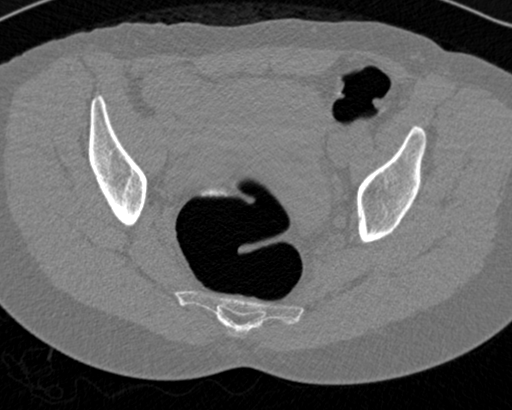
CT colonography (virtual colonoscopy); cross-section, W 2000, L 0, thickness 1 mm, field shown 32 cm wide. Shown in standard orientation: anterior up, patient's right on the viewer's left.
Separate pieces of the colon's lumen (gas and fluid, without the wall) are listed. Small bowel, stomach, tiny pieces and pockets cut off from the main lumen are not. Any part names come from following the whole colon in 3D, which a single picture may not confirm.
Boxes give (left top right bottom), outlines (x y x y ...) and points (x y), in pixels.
Patient prone (face down): fluid settles along the anterior wall.
Height: about 12 cm below the iliac crests. 2 separate pieces of colon lumen.
1. Rectum near the sigmoid colon, across the midline: (176 183 301 299); 4.2 cm wide; under 5% fluid, tagged (220 HU), up to 7 mm deep, fluid at (195 189 231 199).
2. Sigmoid colon, on the patient's left: outline (368 67 379 70 389 81 385 93 371 99 375 112 368 115 365 112 364 115 356 116 352 120 338 120 334 115 333 108 337 100 345 97 344 77); 2.0 cm wide; filled with gas.